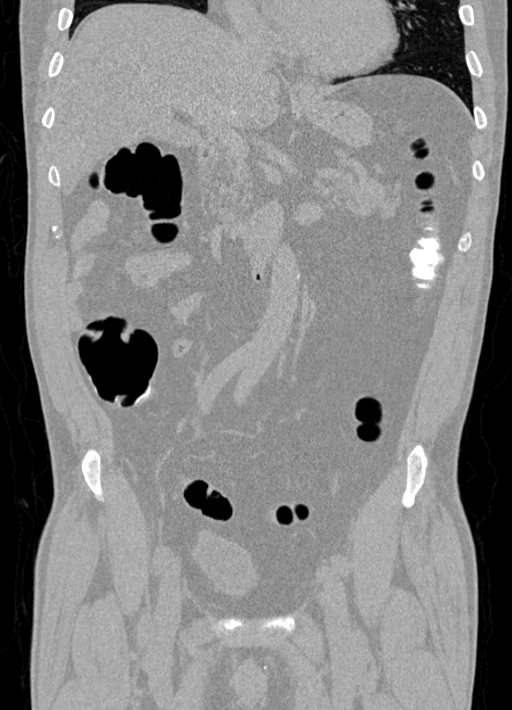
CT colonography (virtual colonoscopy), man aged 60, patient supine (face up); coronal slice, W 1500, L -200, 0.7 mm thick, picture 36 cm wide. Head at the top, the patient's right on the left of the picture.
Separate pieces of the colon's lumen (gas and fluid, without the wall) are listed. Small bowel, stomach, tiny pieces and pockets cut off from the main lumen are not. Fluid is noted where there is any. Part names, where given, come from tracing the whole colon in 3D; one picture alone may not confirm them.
In pixels: boxes by their left, top, right and bottom edges, outlines as x,y pairs in turn, points as (x, y).
Colon lumen: 9 pieces.
1. Loop of colon, on the patient's right: (l=79, t=317, r=157, b=405); 3.7 cm wide; under 5% fluid, tagged (490 HU), fluid at (l=136, t=389, r=150, b=400).
2. Loop of colon, on the patient's right: (l=105, t=143, r=181, b=219); 3.1 cm wide.
3. Loop of colon, on the patient's right: (l=152, t=223, r=177, b=241); 1.2 cm wide.
4. Loop of colon, on the patient's right: outline (198,480,203,481,207,485,205,489,206,498,210,497,214,490,222,497,226,498,231,509,228,518,219,519,209,516,208,514,203,513,200,508,196,508,187,501,184,495,185,490,193,482); 1.6 cm wide.
5. Loop of colon, near the midline: (l=277, t=506, r=291, b=524); 1.0 cm wide.
6. Loop of colon, on the patient's left: (l=296, t=505, r=307, b=518); 0.8 cm wide.
7. Loop of colon, on the patient's left: (l=356, t=398, r=380, b=440); 1.6 cm wide.
8. Loop of colon, on the patient's left: (l=411, t=238, r=441, b=279); 1.7 cm wide; filled with fluid, tagged bright, near 860 HU.
9. Loop of colon, on the patient's left: (l=416, t=173, r=432, b=188); 1.0 cm wide.